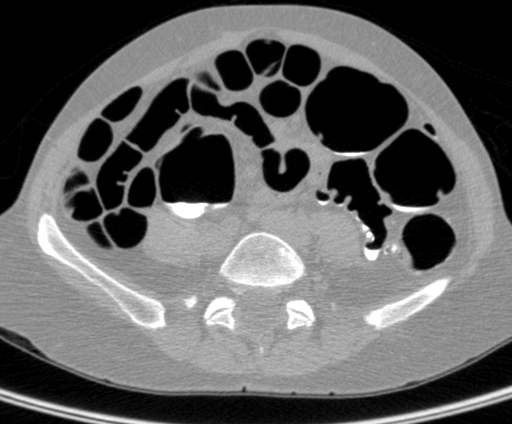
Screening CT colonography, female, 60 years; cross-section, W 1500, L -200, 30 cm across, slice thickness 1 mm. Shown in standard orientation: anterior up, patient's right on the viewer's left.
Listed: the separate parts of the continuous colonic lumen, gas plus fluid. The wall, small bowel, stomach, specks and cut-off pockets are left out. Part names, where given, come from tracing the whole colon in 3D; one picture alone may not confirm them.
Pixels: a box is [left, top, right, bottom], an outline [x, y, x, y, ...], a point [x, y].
The fluid lies against the back wall of the bowel, so the patient is supine.
Height: about 1 cm below the top of the iliac crests. 5 separate pieces of colon lumen.
1. Ascending colon, on the patient's right: [160, 128, 233, 218]; 4.1 cm wide; about 15% fluid, contrast-tagged, about 1400 HU, up to 12 mm deep, fluid at [165, 199, 229, 218].
2. Transverse colon, on the patient's left: [306, 67, 407, 156]; 4.5 cm wide; a little fluid, contrast-tagged, about 540 HU, up to 4 mm deep, fluid at [337, 151, 364, 156].
3. Sigmoid colon near the descending colon, on the patient's left: outline [357, 159, 362, 160, 367, 168, 370, 183, 379, 198, 376, 204, 390, 210, 381, 219, 385, 233, 379, 252, 373, 259, 367, 257, 366, 249, 376, 237, 360, 217, 358, 210, 348, 207, 352, 196, 347, 194, 342, 201, 337, 202, 335, 199, 339, 191, 335, 187, 328, 187, 329, 176, 335, 163]; 2.0 cm wide; about 5% fluid, contrast-tagged, about 1350 HU, up to 8 mm deep, fluid at [366, 246, 380, 259].
4. Transverse colon, on the patient's left: [374, 129, 454, 211]; 3.8 cm wide; about 5% fluid, contrast-tagged, about 620 HU, up to 6 mm deep, fluid at [394, 202, 425, 211].
5. Junction of the sigmoid and descending colon, on the patient's left: [403, 215, 453, 268]; 2.6 cm wide; gas-filled, no fluid.
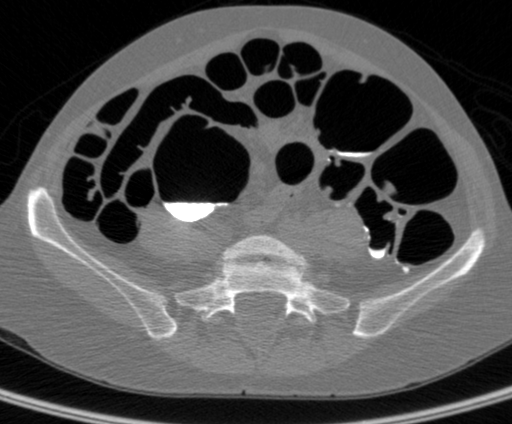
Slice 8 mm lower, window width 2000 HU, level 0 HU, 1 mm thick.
Colon lumen: 6 pieces.
1. Ascending colon, on the patient's right: [154, 115, 248, 221]; 4.9 cm wide; fluid fills about 15%, tagged bright, near 1830 HU, up to 16 mm deep, fluid at [164, 194, 229, 221].
2. Transverse colon, on the patient's left: [314, 71, 411, 156]; 4.2 cm wide; about 5% fluid, tagged bright, near 720 HU, up to 6 mm deep, fluid at [329, 146, 371, 156].
3. Sigmoid colon, on the patient's left: outline [342, 160, 361, 165, 363, 172, 358, 181, 346, 191, 341, 198, 333, 198, 331, 196, 334, 191, 333, 187, 329, 184, 322, 185, 321, 177, 325, 169, 332, 163, 335, 167, 340, 167, 342, 165]; 1.5 cm wide; filled with gas.
4. Junction of the sigmoid and descending colon, on the patient's left: outline [368, 187, 373, 191, 377, 203, 384, 201, 391, 206, 389, 210, 381, 215, 381, 218, 393, 224, 393, 238, 392, 242, 387, 240, 384, 243, 385, 253, 379, 258, 373, 257, 369, 252, 372, 240, 371, 231, 355, 204]; 1.3 cm wide; fluid fills about 10%, tagged bright, near 1060 HU, up to 8 mm deep, fluid at [369, 245, 385, 258].
5. Transverse colon, on the patient's left: [372, 129, 456, 203]; 3.6 cm wide; gas-filled, no fluid.
6. Junction of the sigmoid and descending colon, on the patient's left: [398, 211, 452, 263]; 2.6 cm wide; no fluid.
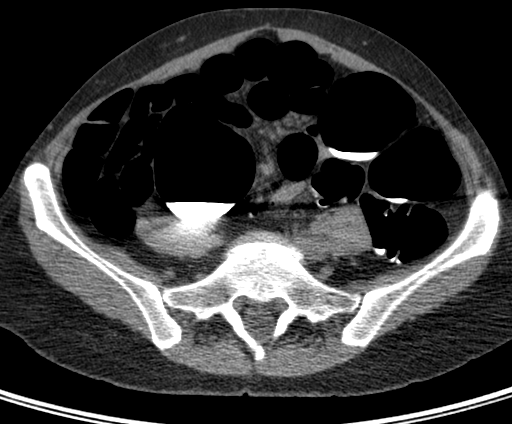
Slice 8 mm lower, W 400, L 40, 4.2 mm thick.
5 separate pieces of colon lumen.
1. Ascending colon, on the patient's right: [156, 106, 253, 219]; 5.3 cm wide; fluid fills about 15%, contrast-tagged, about 2050 HU, up to 18 mm deep, fluid at [166, 189, 234, 219].
2. Sigmoid colon, on the patient's left: outline [330, 160, 360, 169, 362, 180, 353, 197, 348, 191, 342, 191, 337, 197, 322, 203, 321, 201, 325, 201, 327, 197, 314, 185, 313, 181, 317, 176, 321, 176, 326, 172, 325, 164]; 1.7 cm wide; no fluid.
3. Transverse colon, on the patient's left: [322, 73, 413, 159]; 4.0 cm wide; about 5% fluid, contrast-tagged, about 900 HU, fluid at [327, 142, 376, 159].
4. Junction of the sigmoid and descending colon, on the patient's left: outline [367, 197, 386, 204, 380, 212, 383, 218, 387, 218, 389, 214, 394, 216, 404, 206, 405, 220, 411, 218, 415, 207, 420, 206, 434, 212, 443, 222, 444, 234, 428, 250, 406, 258, 401, 258, 403, 249, 398, 245, 392, 255, 387, 246, 379, 252, 363, 206, 363, 199]; 2.1 cm wide; gas, with bright residue at its wall.
5. Transverse colon, on the patient's left: [370, 129, 458, 201]; 3.7 cm wide; gas only.